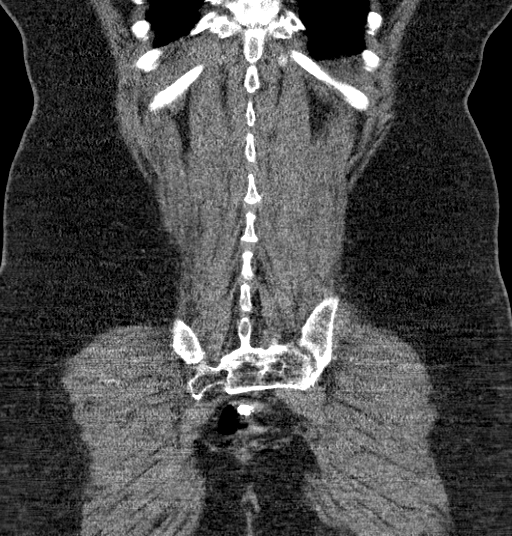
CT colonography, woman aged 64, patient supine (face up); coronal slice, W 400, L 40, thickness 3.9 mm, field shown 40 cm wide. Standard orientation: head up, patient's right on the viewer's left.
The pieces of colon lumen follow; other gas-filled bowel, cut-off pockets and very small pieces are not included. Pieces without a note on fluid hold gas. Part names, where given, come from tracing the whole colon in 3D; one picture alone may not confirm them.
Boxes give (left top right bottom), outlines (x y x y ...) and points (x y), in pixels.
One piece of colon lumen.
1. Colon, near the midline: (221 402 274 428); 2.0 cm wide; both gas and fluid.